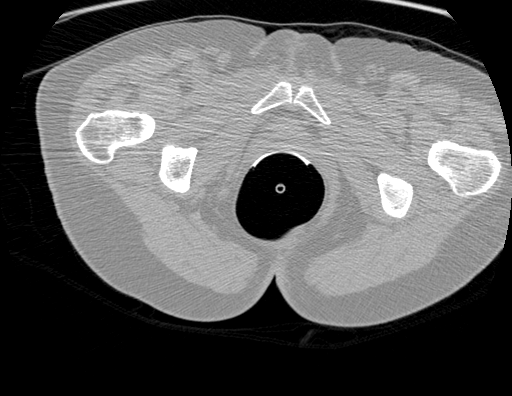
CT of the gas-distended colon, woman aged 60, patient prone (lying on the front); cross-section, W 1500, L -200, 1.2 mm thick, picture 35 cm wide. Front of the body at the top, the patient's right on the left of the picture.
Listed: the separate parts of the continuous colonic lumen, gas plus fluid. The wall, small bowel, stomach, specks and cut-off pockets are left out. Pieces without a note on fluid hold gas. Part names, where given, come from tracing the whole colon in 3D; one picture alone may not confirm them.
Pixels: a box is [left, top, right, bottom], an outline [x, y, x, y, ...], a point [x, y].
Level: about 16 cm below the iliac crests. The open lumen of the colon shows in one place.
1. Rectum, near the midline: [236, 154, 323, 238]; 4.9 cm wide; gas-filled; some tagged residue lies along the wall.